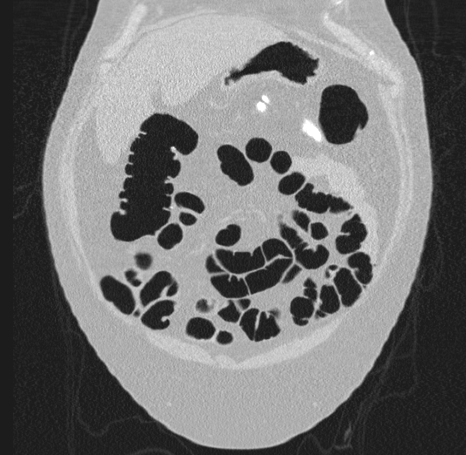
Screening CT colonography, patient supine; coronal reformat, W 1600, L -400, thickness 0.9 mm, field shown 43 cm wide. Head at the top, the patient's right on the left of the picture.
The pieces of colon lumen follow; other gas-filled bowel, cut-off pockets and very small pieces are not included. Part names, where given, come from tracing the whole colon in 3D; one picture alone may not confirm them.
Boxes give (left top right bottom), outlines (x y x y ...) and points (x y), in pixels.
6 separate pieces of colon lumen.
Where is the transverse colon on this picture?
On the patient's right, outline (154 114 167 114 185 123 197 135 196 142 188 153 180 152 174 145 169 147 179 169 173 177 168 174 163 180 172 187 172 192 165 194 170 198 169 205 161 207 169 212 166 222 153 233 122 240 112 232 112 216 127 213 121 203 128 199 119 194 126 189 125 180 133 175 125 168 133 164 129 160 134 154 133 142 147 133 141 129 143 123), 3.6 cm wide, filled with gas; near the midline, (256 95 268 111), 0.9 cm wide, filled with fluid, tagged (690 HU); on the patient's left, outline (305 115 311 120 319 132 319 141 310 137 303 130 302 123), 1.1 cm wide, filled with fluid, tagged (700 HU).
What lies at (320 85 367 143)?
Left colic (splenic) flexure, 3.9 cm wide, gas only.
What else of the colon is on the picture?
Cecum, on the patient's right, outline (107 276 124 285 129 290 133 300 133 308 130 313 123 312 113 301 106 298 101 286 101 282), 1.9 cm wide, gas-filled, no fluid.
Cecum, on the patient's right, (136 255 150 267), 1.0 cm wide, filled with gas.